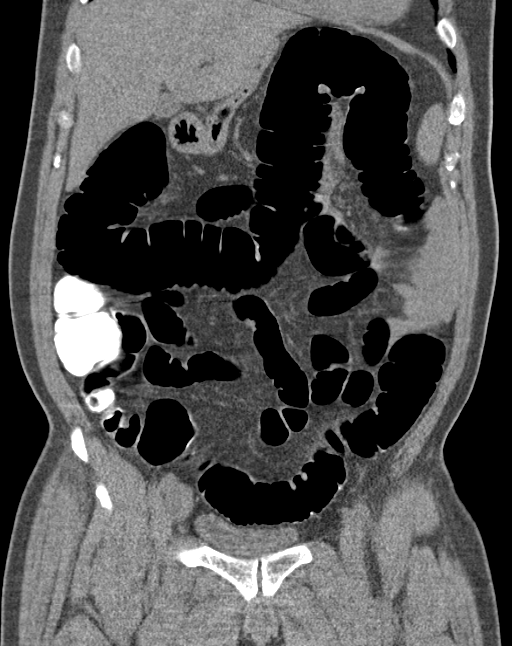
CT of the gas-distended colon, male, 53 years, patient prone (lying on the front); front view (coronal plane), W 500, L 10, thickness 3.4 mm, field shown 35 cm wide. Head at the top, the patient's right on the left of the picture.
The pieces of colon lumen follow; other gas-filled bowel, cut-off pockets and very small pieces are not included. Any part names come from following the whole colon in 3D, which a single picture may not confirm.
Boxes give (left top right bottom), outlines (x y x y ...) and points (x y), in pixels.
6 separate pieces of colon lumen.
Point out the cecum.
On the patient's right, (54 277 120 366), 3.5 cm wide, filled with fluid, tagged (690 HU).
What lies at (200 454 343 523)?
Sigmoid colon, 2.8 cm wide, no fluid.
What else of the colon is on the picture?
Stretch from the descending colon to the transverse colon, across the midline, outline (305 29 314 29 317 39 328 29 368 41 405 74 409 97 400 144 410 164 400 172 413 172 410 182 417 180 422 188 414 195 415 211 386 213 374 206 363 189 366 170 345 150 351 103 366 93 366 85 336 95 320 81 315 91 328 97 320 105 329 111 326 127 318 131 321 142 310 144 321 149 312 160 320 164 316 185 306 191 311 196 301 208 292 245 264 279 235 288 175 281 136 290 68 271 59 260 66 248 57 245 60 221 70 214 66 202 85 194 81 187 101 154 147 123 163 137 165 182 159 181 160 191 152 197 143 190 141 204 125 200 136 209 133 218 108 223 105 230 122 228 122 246 141 229 149 252 153 226 180 222 185 245 186 224 195 222 200 247 205 228 218 229 219 259 224 232 237 229 252 243 254 261 262 262 256 239 264 234 252 228 253 211 280 209 258 196 256 181 266 179 260 166 278 169 261 158 258 139 261 132 280 132 264 127 261 114 287 44), 4.0 cm wide, filled with gas.
Sigmoid colon, on the patient's right, (139 400 189 464), 3.0 cm wide, no fluid.
Sigmoid colon near the descending colon, on the patient's left, (329 434 341 450), 0.6 cm wide, gas only.
Junction of the sigmoid and descending colon, on the patient's left, outline (410 337 432 338 440 343 442 359 436 363 439 375 437 379 431 378 434 386 430 395 400 436 384 447 375 439 371 453 361 454 351 447 346 426 370 411 375 418 379 416 377 401 381 394 389 393 382 389 380 371 385 364 394 366 398 362 390 356 392 349), 3.0 cm wide, filled with gas.